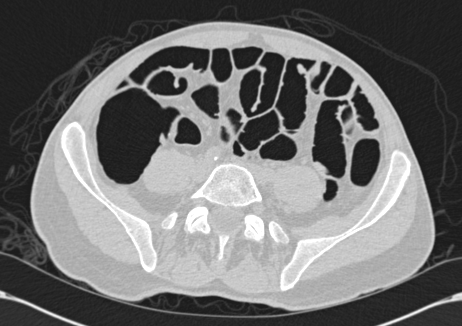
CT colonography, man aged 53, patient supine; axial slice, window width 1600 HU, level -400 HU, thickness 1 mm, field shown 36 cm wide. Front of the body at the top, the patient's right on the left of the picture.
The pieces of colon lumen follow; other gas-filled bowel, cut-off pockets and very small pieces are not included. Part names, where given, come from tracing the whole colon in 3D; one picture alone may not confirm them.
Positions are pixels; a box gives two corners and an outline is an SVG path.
The slice lies about 3 cm below the iliac crests. Colon lumen: 2 pieces.
Cecum, on the patient's right, at outline M133 88L144 92L162 109L173 108L178 113L170 122L166 136L162 131L159 133V144L138 177L129 183L117 182L107 175L100 161L97 126L106 102Z: 4.8 cm wide, filled with gas. Junction of the sigmoid and descending colon, on the patient's left, at x1=351 y1=139 x2=379 y2=185: 2.0 cm wide, filled with gas.
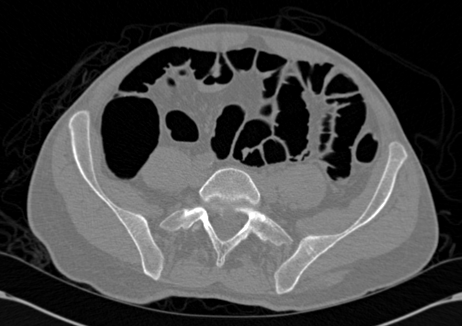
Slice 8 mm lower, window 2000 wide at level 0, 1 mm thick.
Colon lumen: 2 pieces.
Cecum, on the patient's right, at x1=101 y1=97 x2=158 y2=177: 4.5 cm wide, filled with gas. Junction of the sigmoid and descending colon, on the patient's left, at x1=356 y1=134 x2=376 y2=161: 1.4 cm wide, gas-filled, no fluid.
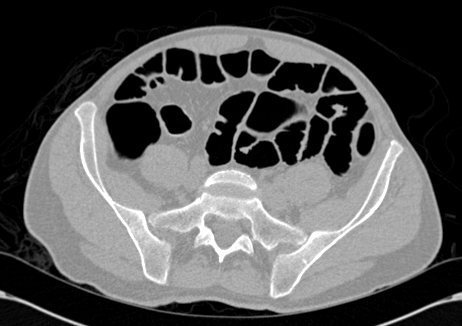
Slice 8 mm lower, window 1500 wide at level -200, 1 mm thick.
The open lumen of the colon shows in 3 places.
Cecum, on the patient's right, at x1=106 y1=102 x2=160 y2=158: 3.7 cm wide, filled with gas. Sigmoid colon, on the patient's left, at x1=247 y1=92 x2=294 y2=131: 2.5 cm wide, no fluid. Junction of the sigmoid and descending colon, on the patient's left, at x1=357 y1=123 x2=373 y2=154: 1.1 cm wide, gas only.